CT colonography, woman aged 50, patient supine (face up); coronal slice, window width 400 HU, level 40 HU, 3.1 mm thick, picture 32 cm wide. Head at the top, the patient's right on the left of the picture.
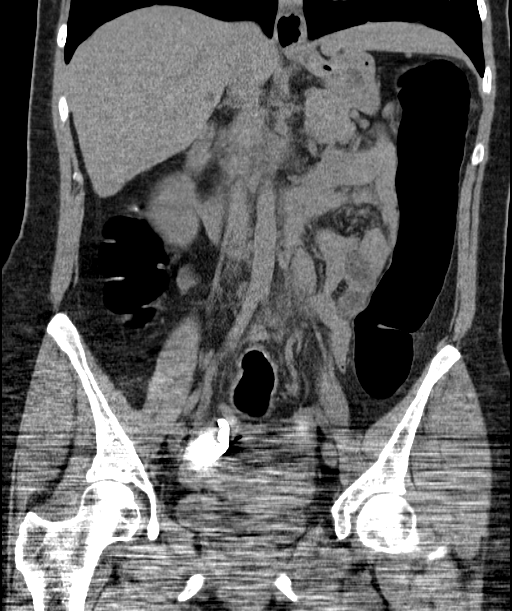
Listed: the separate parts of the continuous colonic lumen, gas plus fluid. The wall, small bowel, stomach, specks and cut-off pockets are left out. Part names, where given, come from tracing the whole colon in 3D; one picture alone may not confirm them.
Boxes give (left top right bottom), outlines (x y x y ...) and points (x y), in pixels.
The open lumen of the colon shows in 4 places.
1. Ascending colon, on the patient's right: (103 221 165 309); 2.8 cm wide; almost all gas.
2. Cecum, on the patient's right: (193 452 212 462); 0.6 cm wide; fluid-filled, almost no gas, contrast-tagged, about 2780 HU.
3. Upper rectum or lowest sigmoid colon, near the midline: (236 352 272 411); 1.9 cm wide; gas-filled, no fluid.
4. Stretch from the junction of the sigmoid and descending colon to the splenic flexure, on the patient's left: outline (434 63 458 71 467 92 451 244 439 289 416 328 383 322 369 325 377 330 407 334 411 347 405 377 390 392 376 394 368 391 358 374 356 320 369 308 379 284 392 267 399 241 402 210 397 177 405 111 399 95 404 88 402 80 412 71); 4.0 cm wide; filled with gas.